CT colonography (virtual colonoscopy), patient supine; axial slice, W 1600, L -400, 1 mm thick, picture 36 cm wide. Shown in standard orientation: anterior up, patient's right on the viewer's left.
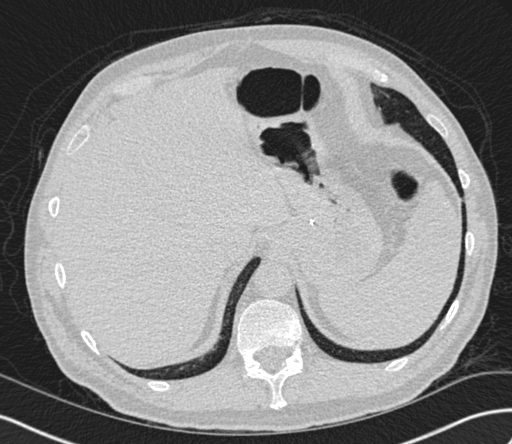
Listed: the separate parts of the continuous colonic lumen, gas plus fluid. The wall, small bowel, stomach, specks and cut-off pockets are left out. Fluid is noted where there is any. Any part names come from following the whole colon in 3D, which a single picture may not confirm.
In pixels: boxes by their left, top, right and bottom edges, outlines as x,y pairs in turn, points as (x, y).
Level: about 16 cm above the iliac crests. Colon lumen: 2 pieces.
| Part | Side | Place | Width |
| --- | --- | --- | --- |
| transverse colon | near the midline | (l=237, t=68, r=319, b=116) | 3.4 cm |
| left colic (splenic) flexure | on the patient's left | outline (399,172,412,179,416,183,416,187,410,196,408,196,407,198,401,197,399,195,393,183,396,182,393,181,393,178) | 1.3 cm |